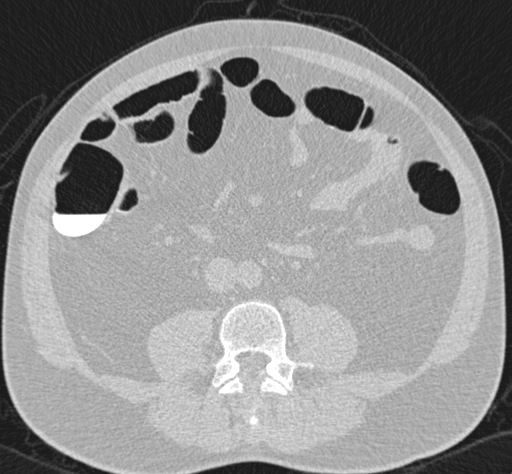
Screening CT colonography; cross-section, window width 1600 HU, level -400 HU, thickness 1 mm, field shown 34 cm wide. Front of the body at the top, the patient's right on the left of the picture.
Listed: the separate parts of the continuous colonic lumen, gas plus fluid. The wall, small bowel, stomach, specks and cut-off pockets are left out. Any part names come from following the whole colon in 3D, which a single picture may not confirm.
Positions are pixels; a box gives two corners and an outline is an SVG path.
Patient supine: fluid settles along the back wall.
Height: about 2 cm above the top of the iliac crests. 5 separate pieces of colon lumen.
Colonic loop, on the patient's right, at x1=54 y1=144 x2=122 y2=236: 3.6 cm wide, 20% of it is fluid, tagged (1440 HU), up to 17 mm deep, fluid at x1=54 y1=211 x2=105 y2=236. Colonic loop, on the patient's right, at x1=121 y1=190 x2=136 y2=209: 0.8 cm wide, no fluid. Colonic loop, on the patient's left, at x1=306 y1=87 x2=363 y2=130: 2.3 cm wide, gas only. Colonic loop, on the patient's left, at x1=361 y1=108 x2=372 y2=127: 0.5 cm wide, gas only. Colonic loop, on the patient's left, at x1=408 y1=162 x2=459 y2=213: 2.5 cm wide, filled with gas.
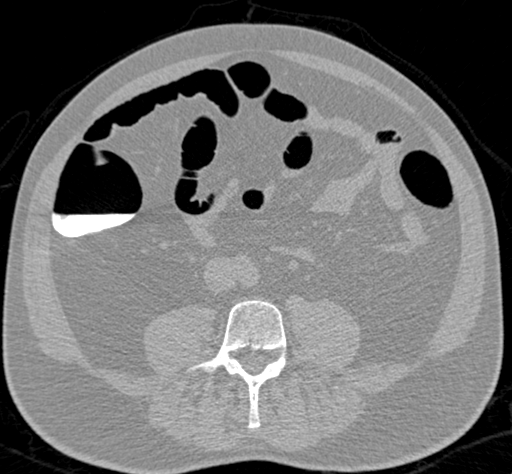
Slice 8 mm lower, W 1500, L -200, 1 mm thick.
The open lumen of the colon shows in 2 places.
Colonic loop, on the patient's right, at x1=53 y1=144 x2=141 y2=236: 4.4 cm wide, about 25% fluid, tagged (1340 HU), up to 17 mm deep, fluid at x1=53 y1=211 x2=133 y2=236. Colonic loop, on the patient's left, at x1=400 y1=151 x2=451 y2=207: 2.7 cm wide, gas-filled, no fluid.
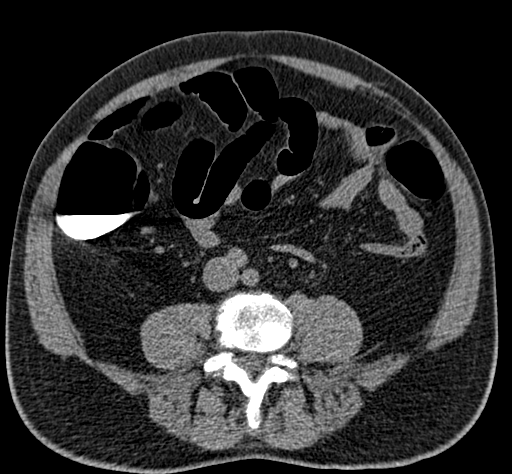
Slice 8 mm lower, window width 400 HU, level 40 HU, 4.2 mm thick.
The open lumen of the colon shows in 3 places.
Colonic loop, on the patient's right, at x1=59 y1=143 x2=134 y2=238: 4.3 cm wide, 25% of it is fluid, tagged bright, near 1600 HU, up to 18 mm deep, fluid at x1=63 y1=211 x2=126 y2=238. Colonic loop, on the patient's right, at x1=138 y1=175 x2=147 y2=204: 0.6 cm wide, no fluid. Colonic loop, on the patient's left, at x1=388 y1=143 x2=441 y2=196: 2.5 cm wide, gas only.